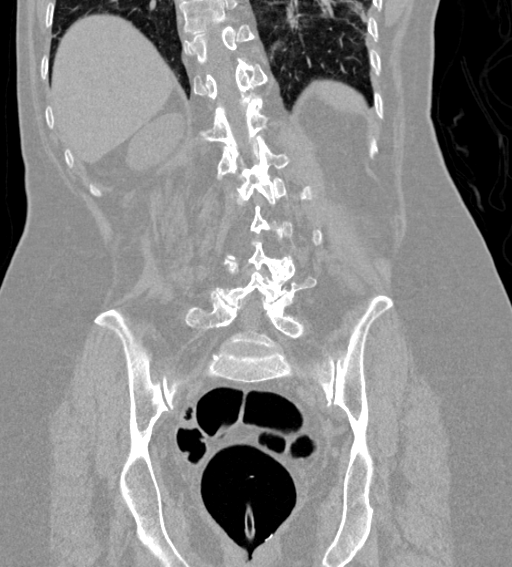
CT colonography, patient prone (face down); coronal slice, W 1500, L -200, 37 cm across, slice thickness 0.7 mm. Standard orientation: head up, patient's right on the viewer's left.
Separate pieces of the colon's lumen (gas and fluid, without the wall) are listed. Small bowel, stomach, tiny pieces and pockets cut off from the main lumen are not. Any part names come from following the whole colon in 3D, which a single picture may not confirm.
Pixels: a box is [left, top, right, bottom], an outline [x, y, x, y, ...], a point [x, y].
5 separate pieces of colon lumen.
| Part | Side | Place | Width | Content |
| --- | --- | --- | --- | --- |
| sigmoid colon | on the patient's right | [197, 388, 242, 435] | 2.5 cm | no fluid |
| rectum | across the midline | outline [237, 445, 254, 447, 280, 464, 291, 478, 295, 493, 289, 514, 253, 548, 250, 558, 247, 548, 235, 542, 208, 511, 201, 492, 203, 474, 212, 458] (less an island that is not lumen, at outline [247, 502, 249, 502, 252, 507, 256, 528, 255, 537, 251, 544, 247, 541, 243, 532, 243, 516, 245, 504]) | 4.2 cm | gas only |
| rectosigmoid region | near the midline | [243, 392, 301, 430] | 2.4 cm | gas-filled, no fluid |
| sigmoid colon | near the midline | outline [264, 433, 265, 435, 276, 436, 282, 439, 284, 441, 283, 450, 278, 452, 270, 449, 266, 443, 261, 443, 260, 436] | 1.0 cm | no fluid |
| sigmoid colon | on the patient's left | [291, 436, 312, 456] | 1.3 cm | filled with gas |